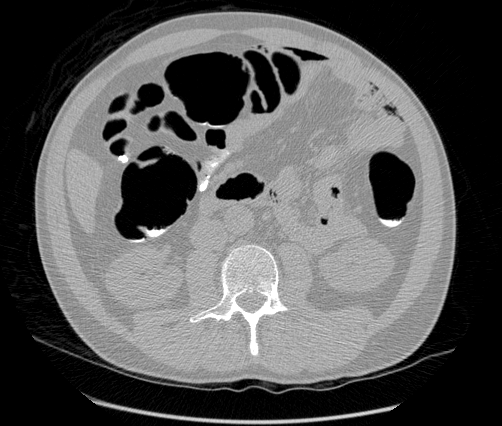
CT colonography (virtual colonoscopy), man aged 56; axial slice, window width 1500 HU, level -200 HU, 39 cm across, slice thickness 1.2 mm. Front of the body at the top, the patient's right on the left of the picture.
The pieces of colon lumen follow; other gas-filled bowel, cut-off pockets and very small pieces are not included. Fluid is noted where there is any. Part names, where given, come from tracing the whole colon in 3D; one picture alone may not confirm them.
Pixels: a box is [left, top, right, bottom], an outline [x, y, x, y, ...], a point [x, y].
Patient supine: fluid settles along the posterior wall.
The slice lies about 5 cm above the iliac crests. Colon lumen: 3 pieces.
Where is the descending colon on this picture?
On the patient's left, [369, 152, 414, 226], 3.3 cm wide, 5% of it is fluid, tagged bright, near 840 HU, up to 7 mm deep, fluid at [381, 218, 400, 226].
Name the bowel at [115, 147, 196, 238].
Ascending colon, 4.7 cm wide, under 5% fluid, contrast-tagged, about 890 HU, up to 9 mm deep, fluid at [146, 226, 166, 236].
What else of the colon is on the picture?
Transverse colon, on the patient's right, [165, 52, 248, 124], 5.0 cm wide, gas, with bright residue at its wall.